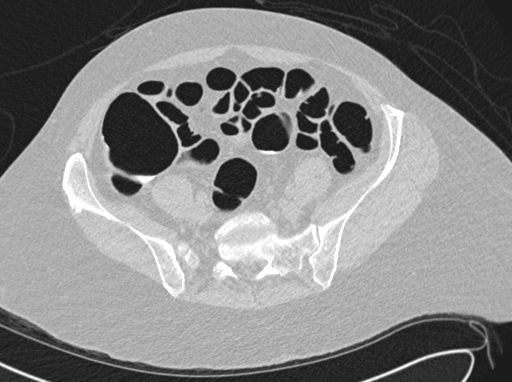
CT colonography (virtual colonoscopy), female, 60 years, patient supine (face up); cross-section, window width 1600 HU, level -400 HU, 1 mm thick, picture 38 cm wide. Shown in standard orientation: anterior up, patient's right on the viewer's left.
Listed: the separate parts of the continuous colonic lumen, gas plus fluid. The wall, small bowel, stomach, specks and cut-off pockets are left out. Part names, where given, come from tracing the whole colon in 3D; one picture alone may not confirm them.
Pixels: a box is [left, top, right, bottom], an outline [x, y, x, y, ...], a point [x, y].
Height: about 5 cm below the iliac crests. Colon lumen: 5 pieces.
1. Cecum, on the patient's right: [102, 93, 177, 182]; 4.7 cm wide; a little fluid, tagged (550 HU), up to 7 mm deep, fluid at [136, 174, 154, 182].
2. Cecum, on the patient's right: outline [114, 176, 120, 176, 136, 184, 139, 184, 140, 187, 133, 193, 128, 194, 120, 191, 114, 185, 112, 180]; 1.0 cm wide; gas-filled, no fluid.
3. Sigmoid colon, near the midline: [213, 158, 256, 209]; 2.7 cm wide; gas-filled, no fluid.
4. Sigmoid colon, near the midline: [252, 114, 287, 150]; 2.3 cm wide; gas-filled; some tagged residue lies along the wall.
5. Sigmoid-descending junction, on the patient's left: [333, 102, 371, 151]; 2.2 cm wide; filled with gas.
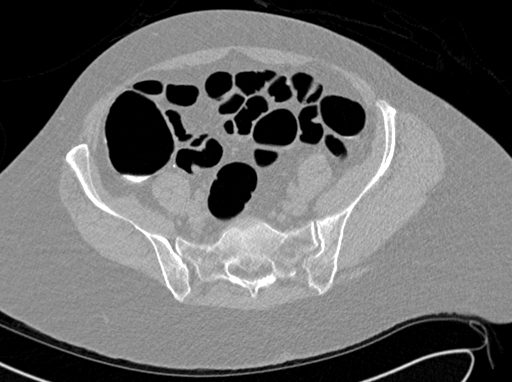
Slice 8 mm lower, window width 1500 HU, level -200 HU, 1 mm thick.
The open lumen of the colon shows in 5 places.
1. Cecum, on the patient's right: [106, 91, 172, 181]; 4.7 cm wide; fluid fills about 5%, contrast-tagged, about 540 HU, up to 7 mm deep, fluid at [120, 172, 149, 181].
2. Sigmoid colon, near the midline: [208, 163, 256, 217]; 2.7 cm wide; filled with gas.
3. Sigmoid colon, near the midline: [253, 109, 296, 144]; 2.5 cm wide; filled with gas.
4. Sigmoid colon, near the midline: [255, 150, 276, 165]; 1.0 cm wide; no fluid.
5. Sigmoid-descending junction, on the patient's left: [321, 96, 364, 135]; 2.5 cm wide; gas only.
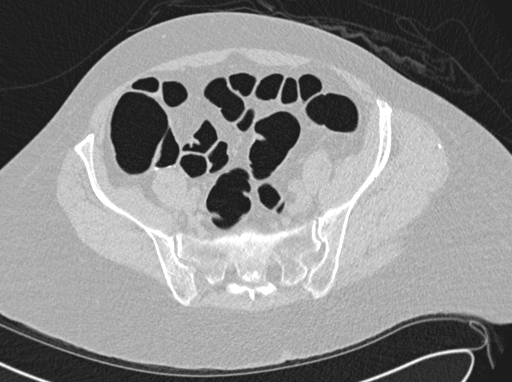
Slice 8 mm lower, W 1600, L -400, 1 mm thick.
The open lumen of the colon shows in 6 places.
1. Cecum, on the patient's right: [111, 92, 167, 173]; 4.0 cm wide; filled with gas.
2. Cecum, on the patient's right: outline [169, 129, 174, 141, 177, 144, 178, 153, 173, 163, 164, 166, 158, 166, 156, 164, 161, 157, 162, 145]; 1.3 cm wide; filled with gas.
3. Sigmoid colon, near the midline: [207, 169, 250, 227]; 2.5 cm wide; gas only.
4. Sigmoid colon, near the midline: outline [278, 112, 286, 112, 295, 118, 299, 126, 298, 136, 269, 174, 258, 178, 253, 173, 250, 150, 256, 140, 265, 141, 266, 138, 255, 130, 255, 125, 260, 120]; 2.6 cm wide; gas only.
5. Sigmoid colon, near the midline: [258, 185, 279, 208]; 1.3 cm wide; gas only.
6. Sigmoid colon near the descending colon, on the patient's left: [306, 94, 357, 131]; 2.6 cm wide; no fluid.